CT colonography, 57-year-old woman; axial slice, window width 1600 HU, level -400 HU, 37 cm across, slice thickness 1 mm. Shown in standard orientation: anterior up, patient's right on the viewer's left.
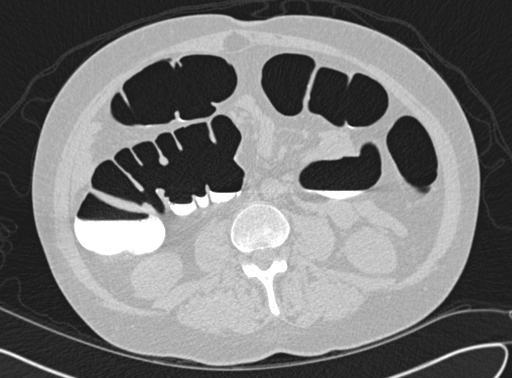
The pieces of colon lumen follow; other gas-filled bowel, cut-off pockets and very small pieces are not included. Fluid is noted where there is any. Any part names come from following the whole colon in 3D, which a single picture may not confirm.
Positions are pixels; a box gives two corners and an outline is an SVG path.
Patient supine: fluid settles along the back wall.
Level: about 3 cm above the top of the iliac crests. The open lumen of the colon shows in 7 places.
| Part | Side | Place | Width | Content |
| --- | --- | --- | --- | --- |
| ascending colon | on the patient's right | x1=77 y1=193 x2=149 y2=255 | 3.5 cm | fluid fills about 75%, tagged bright, near 800 HU, up to 28 mm deep, fluid at x1=77 y1=217 x2=149 y2=255 |
| cecum near the ascending colon | on the patient's right | outline M219 115L227 117L240 135L232 157L243 172L238 195L215 202L206 183L207 204L202 207L195 202L191 212L181 215L173 211V202L162 187L154 189L163 206L161 212L148 201L138 203L92 185L96 168L109 160L142 193L144 187L117 162L116 154L127 148L142 166L133 147L150 142L159 164L166 166L169 160L156 142L159 135L169 133L182 151L174 132L205 123L208 138L216 144L211 123Z | 3.2 cm | 5% of it is fluid, tagged (750 HU), up to 16 mm deep, fluid at x1=210 y1=190 x2=240 y2=202 and x1=172 y1=194 x2=207 y2=215 |
| transverse colon | on the patient's right | x1=111 y1=55 x2=236 y2=124 | 3.8 cm | gas |
| transverse colon | near the midline | x1=262 y1=54 x2=314 y2=115 | 3.3 cm | gas |
| sigmoid colon | on the patient's left | outline M366 144L373 145L377 150L380 174L363 192L337 199L307 191L302 185L300 175L311 163L358 157Z | 2.8 cm | about 10% fluid, tagged bright, near 840 HU, up to 7 mm deep, fluid at x1=316 y1=190 x2=363 y2=199 |
| transverse colon | on the patient's left | x1=309 y1=68 x2=387 y2=125 | 3.2 cm | gas |
| descending colon | on the patient's left | x1=387 y1=116 x2=436 y2=191 | 3.0 cm | gas |
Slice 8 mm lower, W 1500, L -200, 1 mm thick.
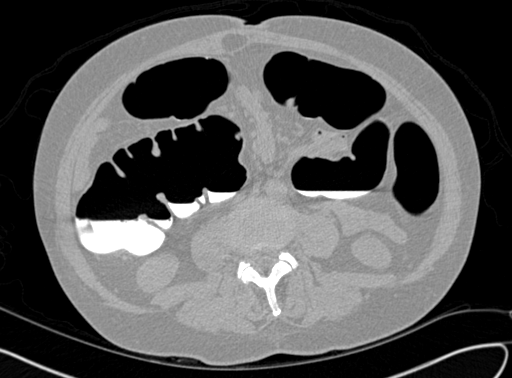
5 separate pieces of colon lumen.
| Part | Side | Place | Width | Content |
| --- | --- | --- | --- | --- |
| stretch from the ascending colon to the cecum | on the patient's right | outline M209 116L239 130L233 137L241 139L236 158L245 179L236 193L211 202L203 186V203L178 217L159 191L154 196L171 223L158 247L154 226L153 251L146 253L145 212L137 214L143 218L142 255L85 247L77 206L99 167L109 163L125 178L113 159L120 149L132 159L128 147L148 138L150 153L159 157V132L169 130L176 141L175 129L193 124L200 132L199 120Z | 4.5 cm | about 25% fluid, tagged (800 HU), up to 29 mm deep, fluid at x1=207 y1=189 x2=236 y2=202, x1=169 y1=195 x2=203 y2=217, x1=76 y1=216 x2=143 y2=255 and x1=146 y1=217 x2=171 y2=253 |
| transverse colon | on the patient's right | x1=123 y1=58 x2=227 y2=118 | 4.1 cm | gas |
| transverse colon | on the patient's left | outline M282 52L367 75L384 91L382 106L353 127L337 128L321 115H303L295 104V96L278 102L265 83L264 70L272 57Z | 4.2 cm | gas |
| sigmoid colon | on the patient's left | outline M374 122L386 127L388 138L382 176L368 193L332 198L297 191L292 170L301 158L338 162L347 157L354 161L353 143Z | 2.8 cm | about 10% fluid, contrast-tagged, about 880 HU, up to 7 mm deep, fluid at x1=298 y1=190 x2=369 y2=198 |
| descending colon | on the patient's left | x1=393 y1=123 x2=438 y2=213 | 3.1 cm | gas |
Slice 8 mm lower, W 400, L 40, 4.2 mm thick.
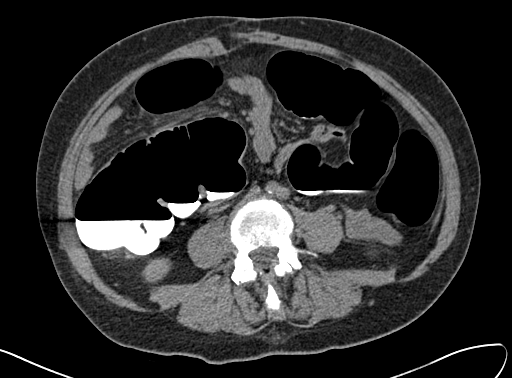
Colon lumen: 5 pieces.
| Part | Side | Place | Width | Content |
| --- | --- | --- | --- | --- |
| stretch from the ascending colon to the cecum | on the patient's right | outline M210 119H221L222 129L231 122L242 131L244 144L235 163L243 172L244 182L236 193L211 200L207 187L198 180L197 207L187 216H175L170 231L146 254H136L125 246L92 248L82 241L76 221L78 203L86 188L109 170L120 154L140 142L148 149L153 145L151 139L165 132L173 133L176 128L179 132L184 128L190 146V125Z | 6.1 cm | about 25% fluid, tagged (810 HU), fluid at x1=208 y1=190 x2=236 y2=200 and x1=76 y1=200 x2=198 y2=255 |
| transverse colon | on the patient's right | x1=137 y1=60 x2=214 y2=111 | 3.2 cm | gas |
| transverse colon | on the patient's left | outline M285 52L317 58L342 72H359L375 87L376 96L357 108L345 122L332 121L320 112L300 115L281 101L268 74L272 59Z | 4.1 cm | gas |
| sigmoid colon | on the patient's left | outline M374 106L389 111L397 131L382 173L358 191H333L325 187L318 193L300 192L288 171L297 150L312 148L317 154L315 166L319 171L326 168L337 173L348 164L354 166L352 137Z | 2.9 cm | under 5% fluid, tagged (770 HU), up to 4 mm deep, fluid at x1=304 y1=189 x2=323 y2=194 |
| descending colon | on the patient's left | x1=379 y1=134 x2=436 y2=223 | 3.7 cm | gas |